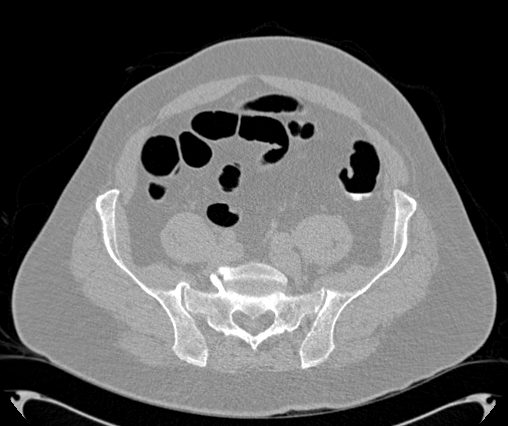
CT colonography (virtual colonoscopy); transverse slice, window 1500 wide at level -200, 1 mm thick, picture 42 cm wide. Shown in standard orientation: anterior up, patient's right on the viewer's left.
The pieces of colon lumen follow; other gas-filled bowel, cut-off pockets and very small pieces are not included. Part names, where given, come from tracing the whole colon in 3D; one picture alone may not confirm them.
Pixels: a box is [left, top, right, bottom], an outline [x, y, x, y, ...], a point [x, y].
The fluid lies against the posterior wall of the bowel, so the patient is supine.
Height: about 5 cm below the top of the iliac crests. 4 separate pieces of colon lumen.
1. Cecum, on the patient's right: [142, 136, 178, 174]; 2.9 cm wide; filled with gas.
2. Sigmoid colon, near the midline: [219, 166, 239, 190]; 1.4 cm wide; gas only.
3. Sigmoid colon, on the patient's left: outline [291, 122, 296, 123, 297, 127, 300, 130, 307, 124, 312, 125, 312, 134, 308, 137, 302, 137, 301, 133, 298, 131, 296, 134, 293, 134, 289, 127, 289, 124]; 0.9 cm wide; gas only.
4. Sigmoid-descending junction, on the patient's left: outline [359, 141, 372, 146, 378, 160, 378, 170, 370, 194, 355, 199, 348, 194, 340, 174, 345, 169, 347, 178, 351, 179, 353, 177, 354, 170, 351, 165, 351, 156, 356, 152, 354, 144]; 2.2 cm wide; fluid fills about 10%, contrast-tagged, about 460 HU, up to 7 mm deep, fluid at [348, 191, 370, 199].